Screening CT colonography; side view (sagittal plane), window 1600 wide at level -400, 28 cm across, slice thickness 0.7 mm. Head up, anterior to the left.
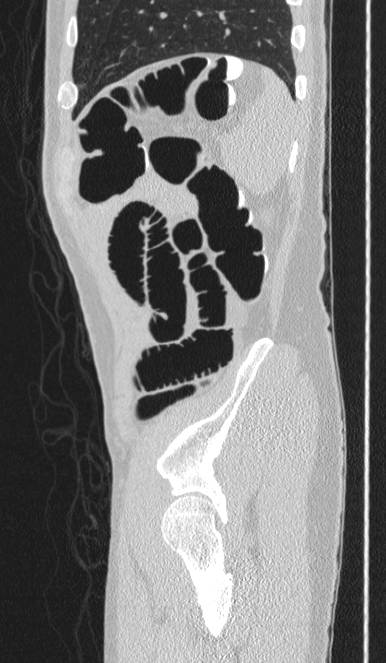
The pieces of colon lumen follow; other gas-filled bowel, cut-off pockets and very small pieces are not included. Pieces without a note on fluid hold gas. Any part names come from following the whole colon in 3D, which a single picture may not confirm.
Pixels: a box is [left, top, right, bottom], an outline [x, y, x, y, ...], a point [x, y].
Patient supine: fluid settles along the posterior wall.
The plane lies 11 cm left of the midline. 7 separate pieces of colon lumen.
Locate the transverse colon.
[79, 97, 144, 202], 3.0 cm wide; [111, 87, 129, 106], 0.9 cm wide; outline [190, 58, 203, 58, 206, 63, 185, 88, 180, 112, 168, 114, 158, 104, 149, 104, 139, 82, 144, 82, 146, 76, 151, 73, 157, 80, 158, 71, 165, 68, 170, 69, 175, 64, 184, 75, 185, 69, 181, 62], 2.4 cm wide; outline [227, 57, 237, 58, 242, 63, 241, 71, 237, 77, 221, 80, 223, 83, 230, 84, 235, 101, 228, 114, 219, 118, 217, 116, 215, 119, 207, 119, 199, 113, 196, 94, 201, 84, 209, 80, 209, 73, 217, 67, 218, 60], 2.7 cm wide, 30% of it is fluid, contrast-tagged, about 920 HU, up to 14 mm deep, fluid at [224, 57, 242, 80] and [225, 82, 235, 114].
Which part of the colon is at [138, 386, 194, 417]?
Sigmoid colon near the descending colon, 1.5 cm wide.
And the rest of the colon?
Descending colon, [149, 138, 200, 182], 3.0 cm wide, gas, with bright residue at its wall.
Descending colon, outline [214, 165, 234, 182, 236, 209, 247, 210, 244, 226, 258, 230, 261, 236, 261, 248, 251, 253, 256, 257, 266, 256, 268, 267, 262, 274, 259, 292, 253, 297, 242, 298, 217, 267, 217, 257, 226, 251, 216, 251, 209, 245, 199, 217, 199, 200, 187, 185, 204, 167, 209, 170], 2.9 cm wide, a little fluid, tagged bright, near 410 HU, up to 4 mm deep, fluid at [263, 256, 268, 273].